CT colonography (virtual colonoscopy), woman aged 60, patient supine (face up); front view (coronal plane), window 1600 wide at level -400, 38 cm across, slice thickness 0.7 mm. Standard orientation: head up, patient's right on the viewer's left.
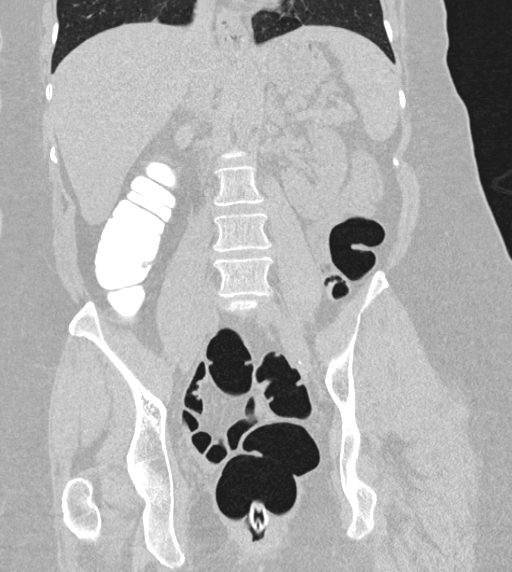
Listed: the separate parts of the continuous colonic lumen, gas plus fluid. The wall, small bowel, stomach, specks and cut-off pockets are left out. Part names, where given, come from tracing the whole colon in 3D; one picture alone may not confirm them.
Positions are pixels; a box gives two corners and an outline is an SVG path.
The open lumen of the colon shows in 5 places.
1. Ascending colon near the cecum, on the patient's right: outline M153 162L168 166L174 173V185H162L174 198V205L168 220L163 222L154 258L138 282L143 291L142 301L132 315L126 316L113 307L108 300L111 290L98 281L96 255L114 210L121 200L128 198L132 181L146 177V168Z; 4.2 cm wide; fluid-filled, almost no gas, tagged (740 HU).
2. Sigmoid colon, near the midline: x1=207 y1=329 x2=252 y2=393; 2.6 cm wide; gas only.
3. Rectum, near the midline: x1=216 y1=423 x2=318 y2=517; 3.8 cm wide; gas-filled, no fluid.
4. Sigmoid colon, near the midline: outline M272 352L275 358L282 355L289 367L297 372L299 378L294 384L296 387L305 388L310 405L306 416L278 415L270 407L274 396L270 395L267 398L265 392L272 380L267 377L259 381L256 375L265 357Z; 2.3 cm wide; gas-filled, no fluid.
5. Descending colon, on the patient's left: x1=330 y1=218 x2=383 y2=279; 2.1 cm wide; no fluid.